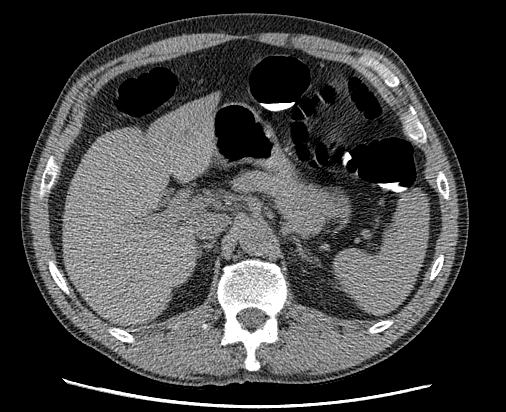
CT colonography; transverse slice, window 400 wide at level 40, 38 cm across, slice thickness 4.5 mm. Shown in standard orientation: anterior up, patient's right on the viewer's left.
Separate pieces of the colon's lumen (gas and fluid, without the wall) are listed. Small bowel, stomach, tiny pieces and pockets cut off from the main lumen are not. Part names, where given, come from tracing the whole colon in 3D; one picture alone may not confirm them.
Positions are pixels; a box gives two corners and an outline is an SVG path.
Position: supine (lying on the back), as the fluid layers on the posterior side.
The slice lies about 12 cm above the top of the iliac crests. Colon lumen: 4 pieces.
| Part | Side | Place | Width | Content |
| --- | --- | --- | --- | --- |
| transverse colon | on the patient's right | x1=120 y1=69 x2=174 y2=114 | 2.3 cm | gas-filled, no fluid |
| transverse colon | near the midline | x1=253 y1=57 x2=308 y2=108 | 3.5 cm | 10% of it is fluid, contrast-tagged, about 1060 HU, up to 6 mm deep, fluid at x1=262 y1=101 x2=292 y2=108 |
| left colic (splenic) flexure | on the patient's left | x1=349 y1=149 x2=360 y2=168 | 0.6 cm | gas-filled; some tagged residue lies along the wall |
| left colic (splenic) flexure | on the patient's left | x1=359 y1=138 x2=414 y2=190 | 3.0 cm | about 10% fluid, tagged bright, near 820 HU, up to 8 mm deep, fluid at x1=376 y1=180 x2=405 y2=190 |